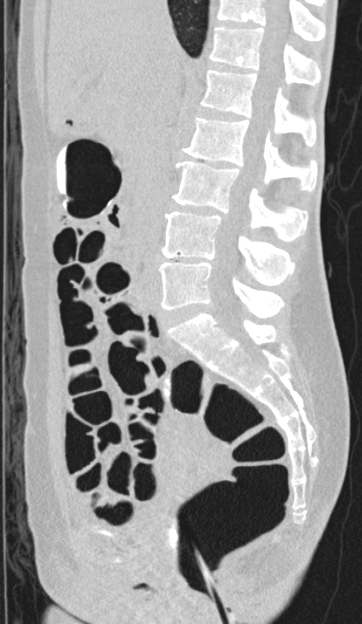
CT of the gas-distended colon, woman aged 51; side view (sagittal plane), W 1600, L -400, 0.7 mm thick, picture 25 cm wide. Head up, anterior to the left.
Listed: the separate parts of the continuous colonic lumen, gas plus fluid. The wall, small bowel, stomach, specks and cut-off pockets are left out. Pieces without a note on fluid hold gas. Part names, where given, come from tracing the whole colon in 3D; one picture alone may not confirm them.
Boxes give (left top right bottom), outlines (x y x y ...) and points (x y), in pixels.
Patient prone (face down): fluid settles along the front wall.
The plane lies in the midline. Colon lumen: 8 pieces.
Transverse colon at (57 139 120 217): 4.1 cm wide, about 10% fluid, tagged bright, near 680 HU, up to 9 mm deep, fluid at (57 148 69 206). Sigmoid colon at (109 341 148 394): 1.9 cm wide. Sigmoid colon at (152 357 164 375): 0.7 cm wide. Sigmoid colon at (172 361 201 412): 1.9 cm wide. Rectum near the sigmoid colon at outline (271 465 286 469 289 495 282 503 282 519 244 545 224 553 213 569 195 546 193 555 207 593 191 587 180 564 180 509 217 482 236 482 236 467): 4.6 cm wide, gas, with bright residue at its wall. Sigmoid colon at outline (216 385 225 385 228 389 237 392 254 407 262 418 260 422 248 427 230 442 214 435 205 420 206 410): 3.0 cm wide. Loop of colon at (214 592 226 623): 0.3 cm wide. Rectosigmoid region at (233 427 284 460): 2.0 cm wide.